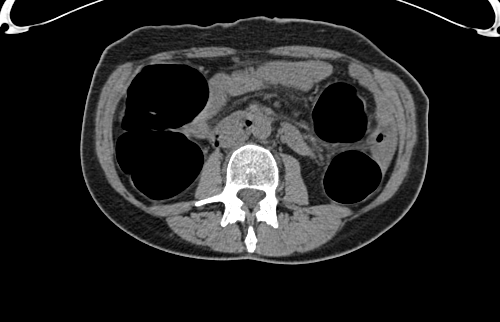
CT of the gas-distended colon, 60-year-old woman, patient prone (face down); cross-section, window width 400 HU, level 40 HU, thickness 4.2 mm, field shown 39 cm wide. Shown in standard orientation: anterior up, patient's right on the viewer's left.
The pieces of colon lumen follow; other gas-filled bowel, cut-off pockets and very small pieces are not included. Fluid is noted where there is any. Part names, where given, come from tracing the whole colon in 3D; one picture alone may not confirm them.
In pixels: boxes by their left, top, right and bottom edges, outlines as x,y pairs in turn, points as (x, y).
The slice lies about 6 cm above the top of the iliac crests. Colon lumen: 5 pieces.
| Part | Side | Place | Width |
| --- | --- | --- | --- |
| ascending colon | on the patient's right | (l=117, t=133, r=201, b=196) | 4.6 cm |
| hepatic flexure | on the patient's right | outline (132,108,152,116,155,122,160,127,151,127,146,125,130,128,125,127,124,122,127,117,127,111) | 1.4 cm |
| transverse colon near the hepatic flexure | on the patient's right | (l=128, t=66, r=206, b=126) | 4.2 cm |
| transverse colon | on the patient's left | (l=313, t=84, r=365, b=140) | 3.2 cm |
| descending colon | on the patient's left | (l=325, t=152, r=379, b=202) | 3.6 cm |
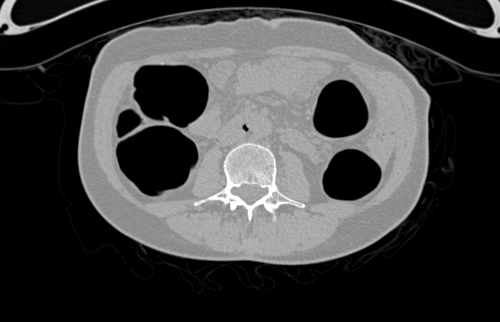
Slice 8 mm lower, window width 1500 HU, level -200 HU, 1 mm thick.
Colon lumen: 5 pieces.
| Part | Side | Place | Width |
| --- | --- | --- | --- |
| upper cecum or lowest ascending colon | on the patient's right | (l=117, t=110, r=139, b=136) | 1.5 cm |
| ascending colon | on the patient's right | (l=117, t=126, r=197, b=195) | 5.0 cm |
| transverse colon | on the patient's right | (l=134, t=66, r=207, b=126) | 4.2 cm |
| transverse colon | on the patient's left | (l=314, t=80, r=367, b=136) | 3.9 cm |
| descending colon | on the patient's left | (l=323, t=150, r=380, b=199) | 3.8 cm |
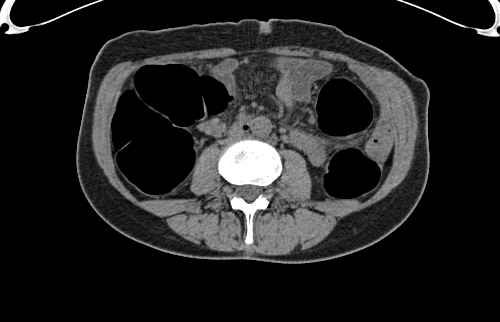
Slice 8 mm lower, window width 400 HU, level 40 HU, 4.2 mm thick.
The open lumen of the colon shows in 5 places.
| Part | Side | Place | Width |
| --- | --- | --- | --- |
| ascending colon near the cecum | on the patient's right | outline (129,94,147,111,190,136,187,152,193,156,191,165,166,190,145,191,119,165,118,154,139,134,137,131,116,148,113,120,126,107,124,103,119,106,122,97) | 4.7 cm |
| transverse colon | on the patient's right | (l=136, t=66, r=202, b=125) | 3.5 cm |
| transverse colon | on the patient's right | (l=202, t=80, r=226, b=112) | 1.6 cm |
| transverse colon | on the patient's left | (l=318, t=81, r=371, b=134) | 3.5 cm |
| descending colon | on the patient's left | (l=327, t=158, r=378, b=196) | 2.8 cm |